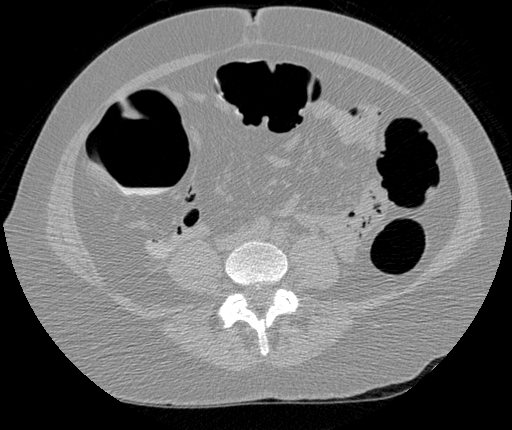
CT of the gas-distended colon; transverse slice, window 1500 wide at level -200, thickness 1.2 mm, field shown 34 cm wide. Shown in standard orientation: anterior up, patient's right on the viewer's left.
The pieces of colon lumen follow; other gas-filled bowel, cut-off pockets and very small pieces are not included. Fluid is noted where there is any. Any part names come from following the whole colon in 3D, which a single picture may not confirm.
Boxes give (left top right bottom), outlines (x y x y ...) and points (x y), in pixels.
Position: supine (lying on the back), as the fluid layers on the back side.
Level: about 1 cm above the iliac crests. Colon lumen: 4 pieces.
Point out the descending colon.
On the patient's left, (371 219 424 273), 3.1 cm wide.
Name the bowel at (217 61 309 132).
Transverse colon, 3.2 cm wide, gas-filled; some tagged residue lies along the wall.
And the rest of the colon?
Cecum near the ascending colon, on the patient's right, (86 90 189 194), 5.1 cm wide, about 5% fluid, tagged bright, near 310 HU, up to 8 mm deep, fluid at (119 183 168 194).
Transverse colon, on the patient's left, (377 119 438 207), 3.6 cm wide.